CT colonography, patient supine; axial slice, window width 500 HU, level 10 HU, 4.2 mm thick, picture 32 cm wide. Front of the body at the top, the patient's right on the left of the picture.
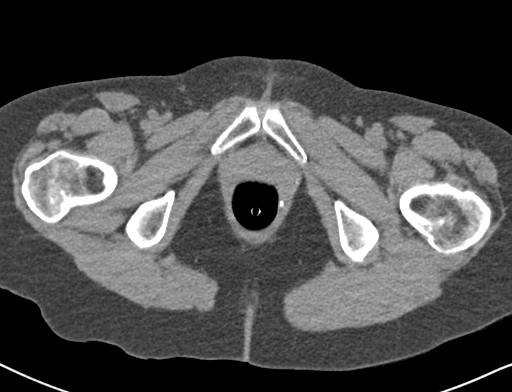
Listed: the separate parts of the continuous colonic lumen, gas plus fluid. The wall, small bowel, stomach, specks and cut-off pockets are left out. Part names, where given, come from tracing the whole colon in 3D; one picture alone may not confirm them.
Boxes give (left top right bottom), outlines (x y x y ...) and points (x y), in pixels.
Level: about 16 cm below the top of the iliac crests. Colon lumen: one piece.
| Part | Side | Place | Width | Content |
| --- | --- | --- | --- | --- |
| rectum | near the midline | (234 186 275 227) | 2.5 cm | filled with gas |